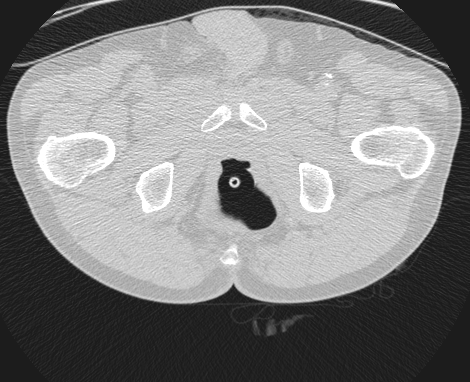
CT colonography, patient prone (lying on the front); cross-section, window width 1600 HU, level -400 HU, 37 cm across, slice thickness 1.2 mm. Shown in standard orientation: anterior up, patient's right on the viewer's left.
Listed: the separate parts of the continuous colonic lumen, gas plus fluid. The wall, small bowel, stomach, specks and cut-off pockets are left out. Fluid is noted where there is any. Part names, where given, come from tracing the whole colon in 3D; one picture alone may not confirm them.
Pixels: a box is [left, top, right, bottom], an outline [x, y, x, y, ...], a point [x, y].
The slice lies about 18 cm below the top of the iliac crests. One piece of colon lumen.
Rectum, near the midline, at outline [232, 159, 242, 163, 248, 162, 248, 166, 244, 169, 250, 174, 253, 187, 269, 199, 275, 216, 267, 226, 251, 228, 244, 220, 222, 208, 222, 196, 218, 187, 224, 170, 221, 162]: 2.8 cm wide.
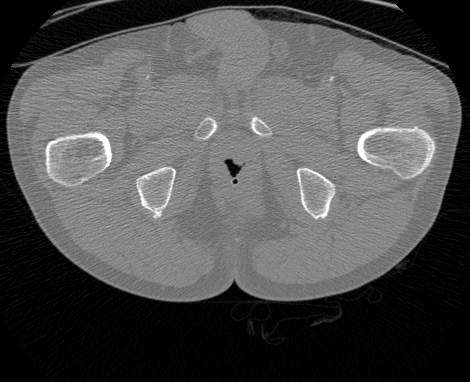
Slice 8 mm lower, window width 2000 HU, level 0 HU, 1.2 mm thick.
Colon lumen: one piece.
Rectum, near the midline, at [225, 160, 239, 176]: 0.7 cm wide.